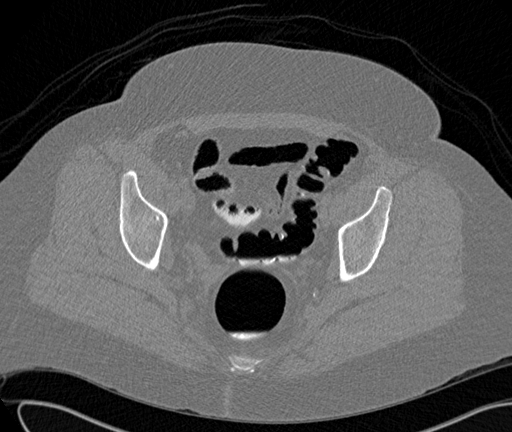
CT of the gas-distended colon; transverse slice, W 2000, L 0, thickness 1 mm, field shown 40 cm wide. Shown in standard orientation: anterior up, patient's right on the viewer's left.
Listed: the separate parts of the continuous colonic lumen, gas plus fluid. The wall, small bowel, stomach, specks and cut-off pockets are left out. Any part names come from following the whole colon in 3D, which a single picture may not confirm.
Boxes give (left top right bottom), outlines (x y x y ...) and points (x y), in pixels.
The fluid lies against the posterior wall of the bowel, so the patient is supine.
Height: about 11 cm below the iliac crests. Colon lumen: 4 pieces.
1. Rectum, near the midline: (216 271 284 339); 5.0 cm wide; fluid fills about 10%, tagged bright, near 520 HU, up to 8 mm deep, fluid at (229 330 267 339).
2. Sigmoid colon, near the midline: outline (309 200 314 203 309 209 316 213 311 219 315 225 311 228 313 238 307 246 300 249 294 259 269 264 242 265 236 254 227 254 222 249 222 240 230 239 232 251 235 253 239 246 239 236 249 233 257 237 262 230 267 231 271 239 276 234 281 242 288 236 283 228 284 224 297 223 294 203); 2.2 cm wide; 15% of it is fluid, tagged (370 HU), up to 9 mm deep, fluid at (239 254 296 265).
3. Sigmoid colon, on the patient's left: (298 175 322 191); 0.9 cm wide; gas only.
4. Sigmoid colon, on the patient's left: outline (329 139 350 142 355 145 357 151 354 156 351 154 349 156 348 161 342 164 341 170 336 175 331 174 326 166 320 164 316 166 316 170 321 176 307 171 306 166 311 165 310 160 314 163 318 159 316 153 317 147 328 147); 1.9 cm wide; no fluid.